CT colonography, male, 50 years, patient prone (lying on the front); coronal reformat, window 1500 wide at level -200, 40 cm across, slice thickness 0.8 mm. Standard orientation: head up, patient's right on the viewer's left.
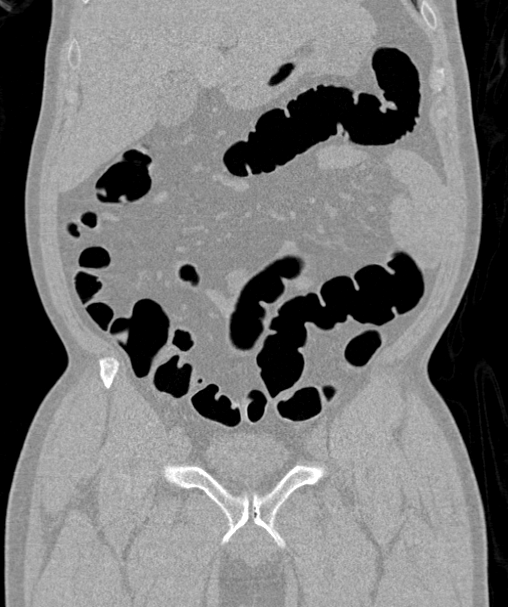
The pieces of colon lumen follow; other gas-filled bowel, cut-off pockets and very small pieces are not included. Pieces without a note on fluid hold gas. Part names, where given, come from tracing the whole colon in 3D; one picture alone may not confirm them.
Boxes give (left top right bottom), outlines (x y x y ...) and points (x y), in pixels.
The open lumen of the colon shows in 9 places.
1. Transverse colon near the right colic (hepatic) flexure, on the patient's right: outline (133 149 150 159 145 166 150 179 147 191 132 200 127 199 125 193 117 198 117 202 100 200 98 194 105 198 107 191 102 186 96 186 98 180 113 165 125 160 126 151); 2.7 cm wide.
2. Cecum, on the patient's right: outline (144 299 159 305 168 320 168 326 165 342 150 358 147 373 139 377 134 371 129 354 120 344 127 344 129 329 112 333 111 327 118 318 129 319 133 315 135 304); 3.1 cm wide.
3. Colon, on the patient's right: (154 355 190 396); 2.1 cm wide.
4. Splenic flexure running into the transverse colon, on the patient's left: outline (385 48 404 53 417 73 417 116 410 131 407 129 392 142 364 144 353 141 338 121 334 134 283 164 275 164 270 171 253 173 246 162 246 175 228 169 224 161 227 150 240 141 247 142 263 115 278 109 289 118 289 102 310 89 316 91 320 85 347 89 355 105 363 93 379 101 381 113 385 114 387 109 396 111 398 107 385 97 372 63 375 52); 3.7 cm wide.
5. Sigmoid colon, near the midline: outline (285 258 294 258 298 262 298 272 290 277 279 276 283 288 274 300 267 302 261 299 257 302 264 312 258 317 262 329 250 347 238 347 231 337 231 319 242 291 253 277); 2.4 cm wide.
6. Sigmoid colon, on the patient's left: outline (400 253 408 256 420 272 423 288 417 302 400 313 392 305 393 317 380 325 359 321 350 313 327 329 305 320 305 338 296 348 303 360 300 375 292 385 272 396 261 376 257 356 268 336 278 332 270 327 281 307 308 294 315 294 325 307 321 289 327 281 346 276 358 291 355 274 360 269 378 265 393 275 396 271 388 263); 3.2 cm wide.
7. Sigmoid colon, on the patient's left: (278 387 320 420); 2.2 cm wide.
8. Sigmoid colon, on the patient's left: (324 387 333 398); 0.6 cm wide.
9. Sigmoid colon near the descending colon, on the patient's left: (345 332 380 365); 1.9 cm wide.